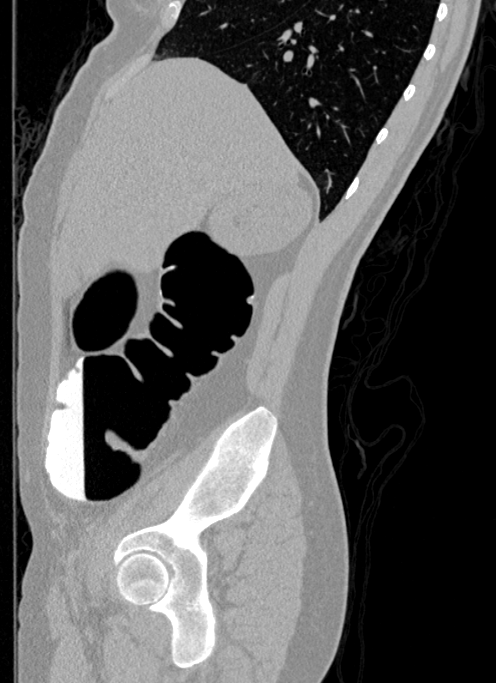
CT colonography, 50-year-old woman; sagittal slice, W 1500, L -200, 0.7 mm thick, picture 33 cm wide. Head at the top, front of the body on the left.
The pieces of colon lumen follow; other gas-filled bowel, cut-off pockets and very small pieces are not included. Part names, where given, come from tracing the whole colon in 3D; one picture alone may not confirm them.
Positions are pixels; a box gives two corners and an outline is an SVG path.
The fluid lies against the front wall of the bowel, so the patient is prone (lying on the front).
The plane lies 6 cm right of the midline. 2 separate pieces of colon lumen.
1. Ascending colon running into the cecum: outline M192 231L236 256L247 272L248 325L242 335L231 334L230 348L210 351L217 358L207 372L184 373L187 390L167 400L166 420L145 447L104 430L105 444L139 467L128 488L109 499H71L52 479L57 388L80 358L101 355L121 357L143 382L125 354L130 339H148L174 356L152 336L150 324L158 313L183 329L163 308L176 304L163 295L161 284L178 266H163L167 250Z; 5.0 cm wide; about 15% fluid, tagged (640 HU), up to 26 mm deep, fluid at x1=50 y1=358 x2=88 y2=500.
2. Transverse colon: x1=73 y1=272 x2=136 y2=350; 3.5 cm wide; gas only.